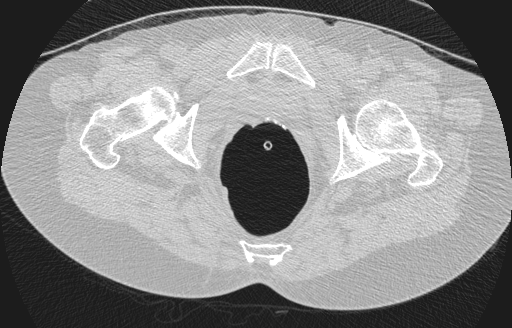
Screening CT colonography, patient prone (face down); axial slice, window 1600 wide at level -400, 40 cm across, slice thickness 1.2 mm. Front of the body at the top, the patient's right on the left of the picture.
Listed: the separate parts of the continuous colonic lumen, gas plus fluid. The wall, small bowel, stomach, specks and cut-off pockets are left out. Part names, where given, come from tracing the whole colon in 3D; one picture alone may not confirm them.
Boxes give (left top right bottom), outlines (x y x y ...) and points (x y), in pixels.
Height: about 13 cm below the top of the iliac crests. Colon lumen: one piece.
Rectum, across the midline, at (221 123 308 234): 6.4 cm wide, gas-filled, no fluid.